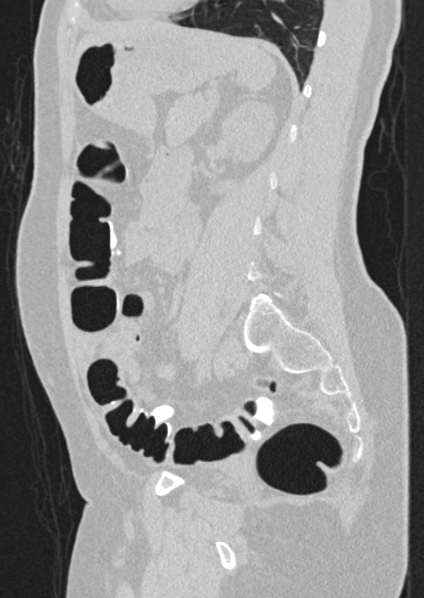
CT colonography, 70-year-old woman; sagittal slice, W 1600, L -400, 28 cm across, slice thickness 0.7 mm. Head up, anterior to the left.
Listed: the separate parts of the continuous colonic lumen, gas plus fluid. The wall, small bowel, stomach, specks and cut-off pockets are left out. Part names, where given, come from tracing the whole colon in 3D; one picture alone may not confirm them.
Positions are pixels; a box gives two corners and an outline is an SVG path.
Patient supine: fluid settles along the posterior wall.
The plane lies 4 cm left of the midline. The open lumen of the colon shows in 10 places.
| Part | Place | Width | Content |
| --- | --- | --- | --- |
| transverse colon | x1=70 y1=182 x2=119 y2=279 | 2.6 cm | fluid fills about 5%, tagged bright, near 720 HU, fluid at x1=107 y1=222 x2=119 y2=254 |
| transverse colon | x1=71 y1=287 x2=115 y2=331 | 2.8 cm | no fluid |
| transverse colon | x1=78 y1=145 x2=117 y2=175 | 1.6 cm | no fluid |
| sigmoid colon | x1=88 y1=360 x2=125 y2=404 | 1.9 cm | filled with gas |
| transverse colon | x1=104 y1=164 x2=124 y2=181 | 0.8 cm | filled with gas |
| sigmoid colon | outline M128 400L132 404L131 411L124 422L127 428L133 426L141 413L146 419L153 418L154 430L165 424L166 433L163 443L167 446L162 460L156 461L152 455H144L143 447L135 450L131 444H124L118 434L112 433L106 420V414Z | 1.7 cm | gas-filled; some tagged residue lies along the wall |
| sigmoid colon | x1=174 y1=422 x2=243 y2=463 | 1.9 cm | no fluid |
| sigmoid colon | x1=240 y1=417 x2=259 y2=439 | 0.4 cm | about 50% fluid, tagged bright, near 660 HU, up to 5 mm deep, fluid at x1=252 y1=429 x2=259 y2=439 |
| sigmoid colon | outline M261 397L270 401L274 413V415L271 417L270 423H266L260 420L258 417L255 416L254 413L246 409V405L248 402H252V407L254 410H256L258 404L257 400Z | 1.1 cm | fluid fills about 85%, tagged (830 HU), up to 14 mm deep, fluid at x1=254 y1=397 x2=274 y2=423 |
| rectum | x1=257 y1=424 x2=341 y2=494 | 3.7 cm | gas-filled, no fluid |